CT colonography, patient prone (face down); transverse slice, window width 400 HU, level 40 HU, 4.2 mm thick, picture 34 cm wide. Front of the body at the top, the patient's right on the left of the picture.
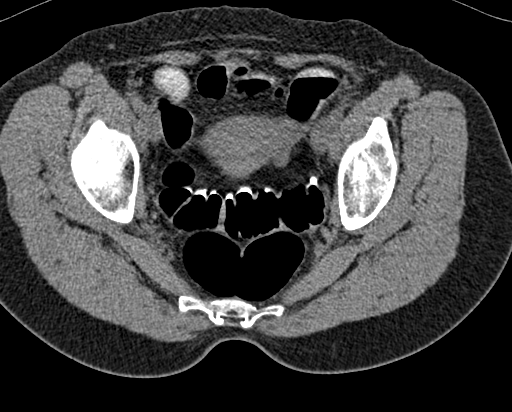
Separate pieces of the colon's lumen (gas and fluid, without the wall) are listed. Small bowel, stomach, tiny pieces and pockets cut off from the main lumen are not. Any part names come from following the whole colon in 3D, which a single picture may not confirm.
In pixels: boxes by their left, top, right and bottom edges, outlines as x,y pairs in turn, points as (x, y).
The slice lies about 12 cm below the top of the iliac crests. Colon lumen: 5 pieces.
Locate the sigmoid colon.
On the patient's right, (l=161, t=190, r=188, b=212), 1.2 cm wide, gas only; on the patient's right, (l=164, t=165, r=191, b=183), 1.2 cm wide, gas only; on the patient's right, (l=175, t=195, r=220, b=225), 1.5 cm wide, gas-filled; some tagged residue lies along the wall; across the midline, outline (298,189,303,198,312,195,314,189,319,192,322,216,318,222,312,222,303,214,301,216,306,227,295,229,287,223,277,207,274,210,277,224,264,231,255,234,252,232,248,236,239,227,235,233,231,233,226,227,228,200,235,212,240,194,248,194,253,204,259,199,261,191,278,201,285,193,292,194), 1.9 cm wide, gas, with bright residue at its wall.
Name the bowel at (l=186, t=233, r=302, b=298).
Rectum near the sigmoid colon, 3.2 cm wide, filled with gas.
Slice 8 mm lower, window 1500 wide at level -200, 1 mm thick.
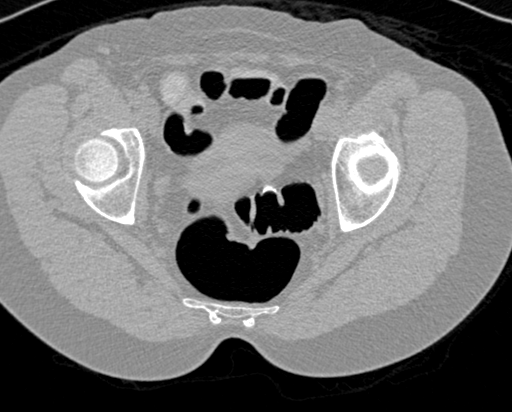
The open lumen of the colon shows in 3 places.
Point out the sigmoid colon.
Near the midline, (l=235, t=198, r=249, b=222), 0.9 cm wide, gas only; near the midline, (l=254, t=183, r=319, b=233), 2.2 cm wide, gas-filled, no fluid.
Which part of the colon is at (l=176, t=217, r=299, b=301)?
Rectum near the sigmoid colon, 3.8 cm wide, gas only.
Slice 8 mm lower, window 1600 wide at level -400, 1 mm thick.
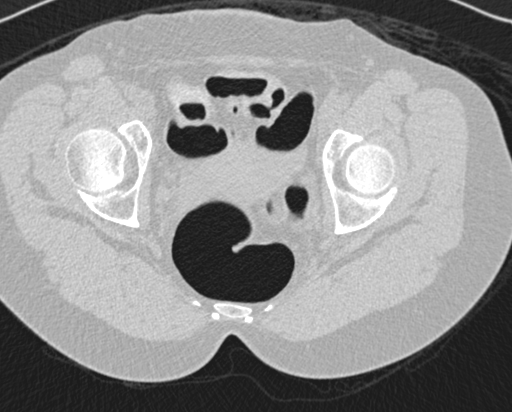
The open lumen of the colon shows in 2 places.
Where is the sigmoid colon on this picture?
On the patient's left, (l=286, t=187, r=307, b=213), 1.3 cm wide, no fluid.
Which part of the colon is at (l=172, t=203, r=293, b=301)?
Rectum near the sigmoid colon, 3.8 cm wide, no fluid.